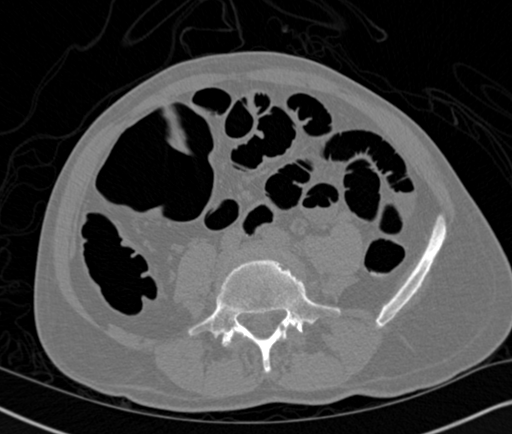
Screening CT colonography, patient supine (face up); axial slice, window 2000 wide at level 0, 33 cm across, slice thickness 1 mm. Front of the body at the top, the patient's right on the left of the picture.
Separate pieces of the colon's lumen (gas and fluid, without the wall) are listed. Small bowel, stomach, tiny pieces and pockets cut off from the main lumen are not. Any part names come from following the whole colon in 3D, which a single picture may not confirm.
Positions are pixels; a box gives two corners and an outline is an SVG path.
Height: at the top of the iliac crests. The open lumen of the colon shows in 5 places.
1. Colonic loop, on the patient's right: outline M88 214L106 218L121 239L120 246L133 250L129 257L139 255L145 261L147 268L139 277H149L153 281L155 296L150 298L142 294L141 307L135 313L128 314L112 306L90 274L84 255V244L88 239L82 234Z; 2.7 cm wide; no fluid.
2. Colonic loop, on the patient's right: x1=96 y1=104 x2=212 y2=220; 4.8 cm wide; gas-filled, no fluid.
3. Colonic loop, near the midline: outline M259 206H264L269 210L271 213V220L261 222L253 228L251 233H248L244 228V222L249 213Z; 1.1 cm wide; gas only.
4. Colonic loop, on the patient's left: x1=365 y1=239 x2=403 y2=271; 2.0 cm wide; gas only.
5. Colonic loop, on the patient's left: x1=381 y1=206 x2=401 y2=232; 1.2 cm wide; filled with gas.
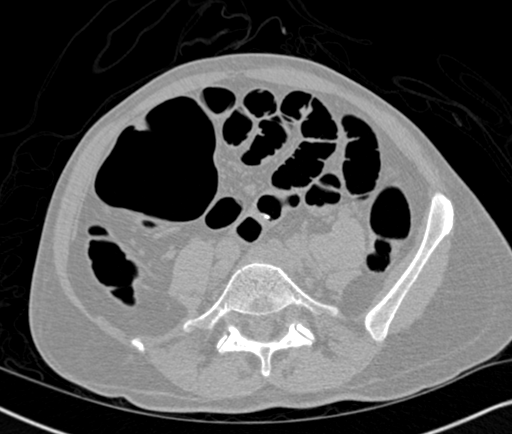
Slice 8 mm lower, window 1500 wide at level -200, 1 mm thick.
Colon lumen: 6 pieces.
1. Colonic loop, on the patient's right: outline M91 241L115 244L124 254V258L134 266L135 273L129 285L132 289V303L125 302L112 292L118 288L116 285H107L97 277L92 266L93 261L89 255Z; 2.1 cm wide; gas-filled, no fluid.
2. Colonic loop, on the patient's right: x1=95 y1=97 x2=216 y2=220; 5.9 cm wide; gas-filled, no fluid.
3. Colonic loop, near the midline: x1=237 y1=217 x2=260 y2=241; 1.2 cm wide; gas only.
4. Colonic loop, near the midline: x1=258 y1=196 x2=280 y2=218; 1.1 cm wide; gas only.
5. Colonic loop, on the patient's left: x1=367 y1=240 x2=390 y2=270; 1.0 cm wide; filled with gas.
6. Colonic loop, on the patient's left: x1=371 y1=188 x2=409 y2=237; 2.5 cm wide; no fluid.
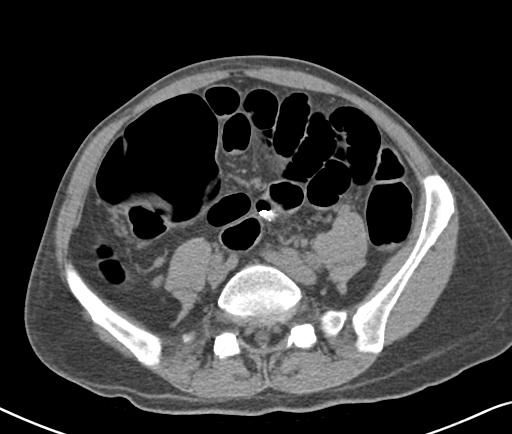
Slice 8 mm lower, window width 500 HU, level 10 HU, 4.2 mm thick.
Colon lumen: 6 pieces.
1. Colonic loop, on the patient's right: x1=97 y1=95 x2=216 y2=203; 5.3 cm wide; gas-filled, no fluid.
2. Colonic loop, on the patient's right: x1=102 y1=261 x2=121 y2=279; 0.9 cm wide; filled with gas.
3. Colonic loop, near the midline: x1=223 y1=220 x2=258 y2=248; 1.5 cm wide; no fluid.
4. Colonic loop, near the midline: x1=271 y1=183 x2=302 y2=206; 1.2 cm wide; no fluid.
5. Colonic loop, on the patient's left: x1=368 y1=184 x2=410 y2=243; 2.7 cm wide; filled with gas.
6. Colonic loop, on the patient's left: outline M388 152L392 154L400 166L401 173L397 176L378 178L377 174L379 172L380 167L384 164L382 158L385 153L386 154Z; 1.1 cm wide; no fluid.